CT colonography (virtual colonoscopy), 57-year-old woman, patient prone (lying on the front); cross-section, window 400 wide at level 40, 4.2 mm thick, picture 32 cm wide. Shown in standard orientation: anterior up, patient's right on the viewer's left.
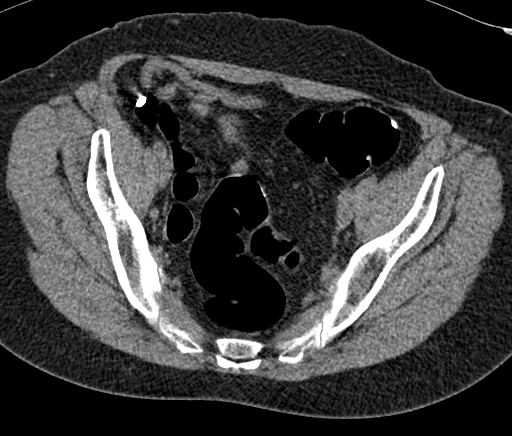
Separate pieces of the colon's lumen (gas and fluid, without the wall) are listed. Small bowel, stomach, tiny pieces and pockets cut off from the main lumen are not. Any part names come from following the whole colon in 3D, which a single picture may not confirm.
In pixels: boxes by their left, top, right and bottom edges, outlines as x,y pairs in turn, points as (x, y).
The slice lies about 8 cm below the iliac crests. The open lumen of the colon shows in 3 places.
Sigmoid colon, near the midline, at outline (246,177,260,191,265,210,259,222,248,225,237,204,228,206,238,223,231,233,241,246,233,257,242,257,266,273,283,297,276,318,253,328,233,325,213,311,215,305,221,304,236,308,241,300,205,285,192,263,193,248,211,198,224,180): 2.6 cm wide, no fluid. Sigmoid colon, near the midline, at (l=254, t=231, r=278, b=258): 1.2 cm wide, gas-filled, no fluid. Sigmoid colon, on the patient's left, at outline (357,109,382,115,396,131,391,152,381,159,365,152,363,159,367,164,359,172,341,172,326,153,317,158,294,138,292,126,302,115,316,115,315,124,319,126,324,117,337,114,343,128,348,122,348,114): 2.6 cm wide, gas-filled; some tagged residue lies along the wall.